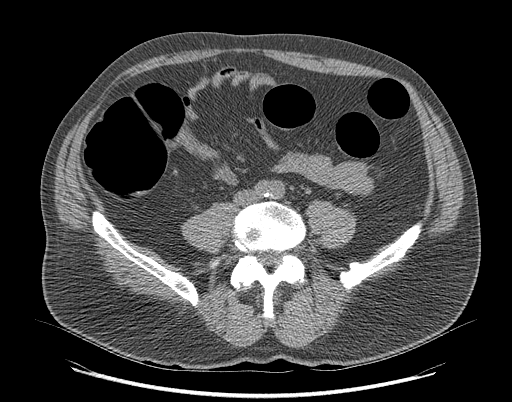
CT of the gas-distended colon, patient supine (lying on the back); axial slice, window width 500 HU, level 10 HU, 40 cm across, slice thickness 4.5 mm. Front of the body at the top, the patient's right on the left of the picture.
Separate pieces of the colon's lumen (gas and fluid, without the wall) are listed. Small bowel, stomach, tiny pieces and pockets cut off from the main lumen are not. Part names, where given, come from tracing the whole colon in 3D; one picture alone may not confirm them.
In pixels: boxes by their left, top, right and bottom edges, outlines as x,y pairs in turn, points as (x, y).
The slice lies about 2 cm below the top of the iliac crests. The open lumen of the colon shows in 5 places.
| Part | Side | Place | Width | Content |
| --- | --- | --- | --- | --- |
| cecum near the ascending colon | on the patient's right | (l=85, t=98, r=165, b=191) | 5.4 cm | gas-filled, no fluid |
| cecum | on the patient's right | outline (149,85,159,85,167,88,177,97,182,106,182,118,175,132,170,136,167,132,164,132,164,126,149,113,137,95,140,89) | 2.5 cm | no fluid |
| sigmoid colon | near the midline | (l=264, t=86, r=313, b=126) | 3.2 cm | no fluid |
| sigmoid colon | on the patient's left | (l=336, t=113, r=378, b=156) | 2.7 cm | gas-filled, no fluid |
| sigmoid-descending junction | on the patient's left | (l=369, t=79, r=408, b=117) | 2.7 cm | filled with gas |